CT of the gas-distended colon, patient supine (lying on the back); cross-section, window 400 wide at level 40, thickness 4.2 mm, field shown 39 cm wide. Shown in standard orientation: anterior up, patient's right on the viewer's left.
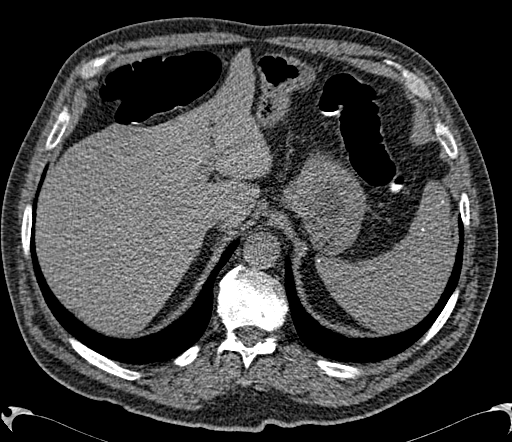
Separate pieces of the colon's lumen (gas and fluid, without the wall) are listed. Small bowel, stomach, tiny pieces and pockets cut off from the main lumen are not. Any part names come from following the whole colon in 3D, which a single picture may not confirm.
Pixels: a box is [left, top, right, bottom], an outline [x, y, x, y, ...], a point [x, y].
Height: about 15 cm above the iliac crests. The open lumen of the colon shows in 2 places.
| Part | Side | Place | Width | Content |
| --- | --- | --- | --- | --- |
| transverse colon | on the patient's right | outline [192, 53, 209, 54, 217, 59, 218, 74, 209, 87, 184, 104, 177, 102, 167, 109, 153, 111, 144, 119, 126, 122, 117, 119, 123, 96, 103, 93, 113, 73, 128, 66, 133, 73, 136, 63, 157, 58, 164, 63] | 3.8 cm | gas only |
| splenic flexure running into the transverse colon | on the patient's left | outline [340, 75, 349, 76, 373, 93, 369, 101, 376, 110, 374, 115, 379, 139, 365, 147, 382, 146, 391, 163, 392, 176, 384, 183, 370, 183, 352, 163, 351, 155, 358, 150, 347, 147, 341, 128, 340, 118, 347, 108, 346, 104, 337, 102, 335, 114, 324, 113, 321, 104, 324, 87] | 2.7 cm | under 5% fluid, tagged (570 HU), up to 5 mm deep, fluid at [324, 110, 336, 115] |
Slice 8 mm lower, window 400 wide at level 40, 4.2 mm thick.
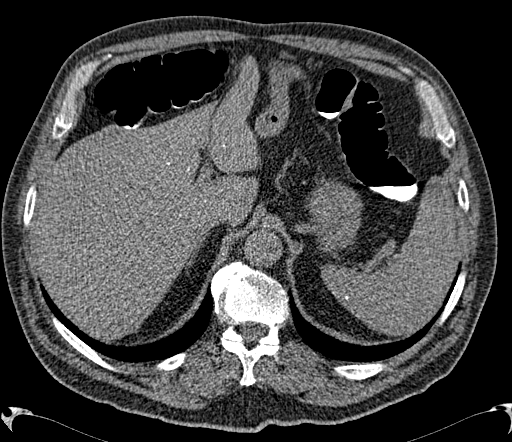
Colon lumen: 3 pieces.
| Part | Side | Place | Width | Content |
| --- | --- | --- | --- | --- |
| transverse colon | on the patient's right | outline [194, 51, 210, 54, 217, 77, 216, 85, 199, 97, 188, 97, 177, 105, 169, 96, 169, 105, 162, 110, 155, 110, 146, 101, 141, 115, 122, 123, 116, 120, 117, 106, 105, 108, 98, 103, 96, 89, 116, 67, 130, 64, 135, 73, 135, 63, 140, 65, 143, 59, 158, 56, 159, 66, 163, 67, 165, 56] | 3.4 cm | gas, with bright residue at its wall |
| transverse colon | on the patient's left | outline [335, 70, 340, 70, 349, 74, 354, 82, 343, 97, 337, 114, 327, 117, 320, 113, 316, 103, 322, 89, 324, 78, 328, 73] | 2.0 cm | 10% of it is fluid, contrast-tagged, about 1010 HU, up to 5 mm deep, fluid at [320, 111, 337, 117] |
| splenic flexure running into the transverse colon | on the patient's left | outline [360, 83, 369, 85, 377, 96, 364, 103, 380, 106, 373, 113, 382, 117, 382, 125, 375, 129, 385, 135, 384, 159, 393, 158, 413, 180, 414, 191, 407, 199, 389, 197, 371, 188, 349, 164, 339, 126, 344, 120, 341, 116, 355, 106] | 2.9 cm | fluid fills about 10%, tagged (870 HU), up to 14 mm deep, fluid at [370, 182, 414, 200] |
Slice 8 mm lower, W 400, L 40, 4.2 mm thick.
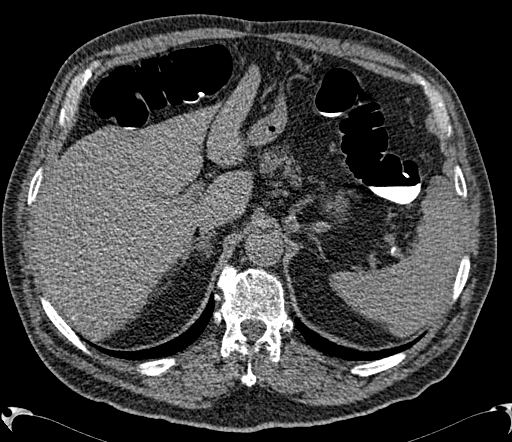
3 separate pieces of colon lumen.
| Part | Side | Place | Width | Content |
| --- | --- | --- | --- | --- |
| transverse colon | on the patient's right | outline [213, 46, 226, 50, 230, 70, 225, 81, 211, 93, 198, 90, 194, 99, 180, 94, 180, 101, 172, 102, 160, 86, 164, 103, 152, 106, 138, 89, 131, 88, 132, 96, 146, 112, 143, 122, 135, 126, 123, 125, 113, 113, 103, 116, 92, 104, 101, 82, 120, 68, 130, 68, 137, 74, 137, 68, 141, 70, 144, 62, 155, 60, 160, 75, 163, 57, 171, 66, 175, 52] | 3.2 cm | gas-filled; some tagged residue lies along the wall |
| transverse colon | on the patient's left | [317, 70, 355, 115] | 2.3 cm | no fluid |
| splenic flexure | on the patient's left | outline [370, 104, 376, 107, 368, 113, 379, 113, 381, 122, 369, 129, 372, 132, 383, 129, 386, 135, 384, 149, 377, 151, 380, 155, 377, 162, 383, 162, 388, 155, 397, 158, 399, 171, 406, 179, 411, 176, 405, 163, 409, 162, 414, 167, 419, 187, 408, 202, 397, 202, 378, 194, 364, 181, 364, 176, 355, 175, 347, 162, 350, 154, 343, 150, 342, 145, 348, 133, 342, 130, 341, 124, 353, 116, 353, 111] | 2.5 cm | fluid fills about 15%, tagged bright, near 860 HU, up to 17 mm deep, fluid at [370, 182, 419, 203] |